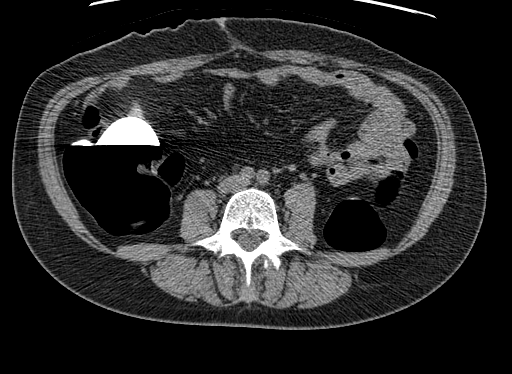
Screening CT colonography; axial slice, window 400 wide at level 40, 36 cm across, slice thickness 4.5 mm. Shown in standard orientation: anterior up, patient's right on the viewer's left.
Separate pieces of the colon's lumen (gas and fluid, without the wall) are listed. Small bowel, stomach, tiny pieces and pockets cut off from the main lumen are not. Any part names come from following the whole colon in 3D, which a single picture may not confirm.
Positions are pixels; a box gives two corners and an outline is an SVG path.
Patient prone (lying on the front): fluid settles along the front wall.
The slice lies about 3 cm above the top of the iliac crests. Colon lumen: 2 pieces.
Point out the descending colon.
On the patient's left, x1=325 y1=202 x2=385 y2=249, 3.4 cm wide, no fluid.
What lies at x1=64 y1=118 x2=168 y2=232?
Cecum, 4.6 cm wide, 20% of it is fluid, contrast-tagged, about 1410 HU, up to 21 mm deep, fluid at x1=71 y1=118 x2=157 y2=147.